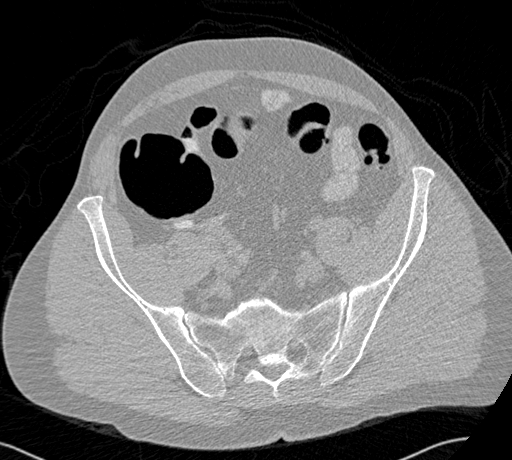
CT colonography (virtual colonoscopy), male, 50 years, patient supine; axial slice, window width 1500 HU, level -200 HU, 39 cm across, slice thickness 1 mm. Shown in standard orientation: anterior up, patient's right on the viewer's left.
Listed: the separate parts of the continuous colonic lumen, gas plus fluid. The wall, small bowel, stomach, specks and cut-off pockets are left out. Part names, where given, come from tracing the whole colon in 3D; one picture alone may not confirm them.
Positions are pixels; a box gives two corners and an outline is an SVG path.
The slice lies about 8 cm below the top of the iliac crests. 5 separate pieces of colon lumen.
Cecum, on the patient's right, at x1=120 y1=134 x2=212 y2=218: 4.5 cm wide, gas-filled; some tagged residue lies along the wall. Sigmoid colon, on the patient's right, at x1=212 y1=129 x2=236 y2=157: 1.5 cm wide, filled with gas. Sigmoid colon, on the patient's left, at outline M313 103L324 106L327 109L329 113L327 123L324 124L315 120H308L303 122L296 131L290 133L289 120L291 119L292 113Z: 1.3 cm wide, filled with gas. Sigmoid colon, on the patient's left, at x1=300 y1=129 x2=324 y2=152: 1.5 cm wide, filled with gas. Sigmoid colon, on the patient's left, at outline M366 124H372L376 126L387 140L386 149L384 151V154L388 156L387 161H379L378 149L376 147H371L365 150L361 144L359 132L360 129Z: 1.7 cm wide, no fluid.
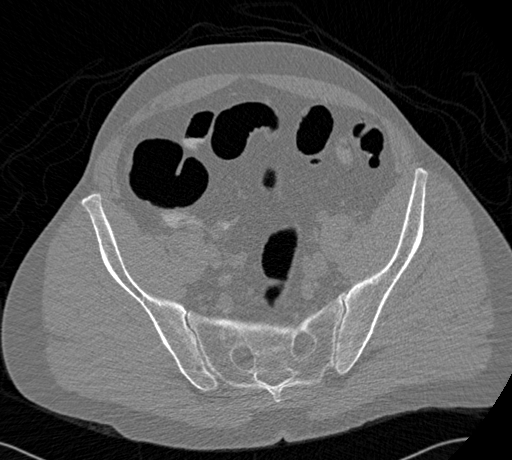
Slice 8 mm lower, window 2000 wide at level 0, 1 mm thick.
The open lumen of the colon shows in 6 places.
Cecum, on the patient's right, at x1=130 y1=139 x2=207 y2=207: 3.4 cm wide, no fluid. Sigmoid colon, near the midline, at outline M245 103H260L267 106L276 117V125L274 128L269 125L255 126L248 132L241 152L233 158H223L216 154L212 147L216 119L221 112Z: 2.7 cm wide, filled with gas. Sigmoid colon near the rectum, near the midline, at x1=262 y1=231 x2=296 y2=279: 2.1 cm wide, gas-filled, no fluid. Rectosigmoid region, near the midline, at x1=266 y1=287 x2=278 y2=300: 0.7 cm wide, no fluid. Sigmoid colon, on the patient's left, at x1=297 y1=106 x2=332 y2=154: 2.3 cm wide, no fluid. Sigmoid colon, on the patient's left, at outline M372 129H376L381 134L382 137V147L377 155L378 165L375 167H372L369 163L370 159L374 154L361 147V138Z: 1.5 cm wide, filled with gas.
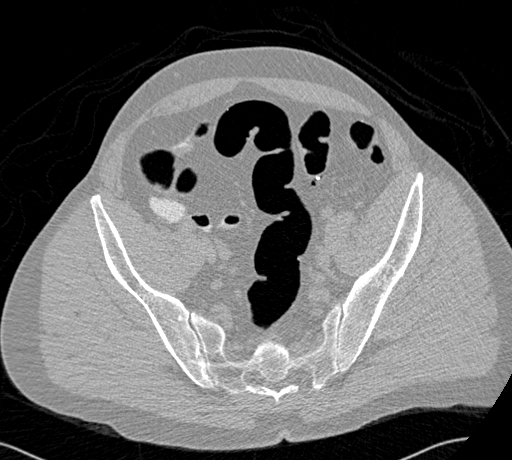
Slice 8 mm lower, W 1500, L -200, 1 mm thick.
6 separate pieces of colon lumen.
Cecum, on the patient's right, at x1=141 y1=151 x2=172 y2=186: 2.1 cm wide, filled with gas. Cecum, on the patient's right, at x1=177 y1=169 x2=195 y2=191: 1.3 cm wide, filled with gas. Sigmoid colon near the rectum, near the midline, at outline M246 101L266 102L284 113L293 166L292 177L283 188L294 191L311 225L306 246L296 256L299 283L294 299L267 326L254 322L248 295L255 282L267 280L255 268V253L264 230L291 211L271 213L261 209L252 177L260 158L286 149L258 148L254 142L260 130L257 125L248 130L242 147L233 155L222 154L214 142L223 114Z: 3.2 cm wide, no fluid. Sigmoid colon, on the patient's left, at outline M319 111L327 117L329 131L327 135H320L316 138L320 143L327 145V150L323 169L316 173H309L305 164V156L313 152L303 146L299 134L310 117Z: 1.6 cm wide, gas-filled, no fluid. Sigmoid colon, on the patient's left, at x1=350 y1=122 x2=372 y2=148: 1.5 cm wide, gas only. Sigmoid colon, on the patient's left, at x1=371 y1=146 x2=383 y2=162: 0.8 cm wide, filled with gas.